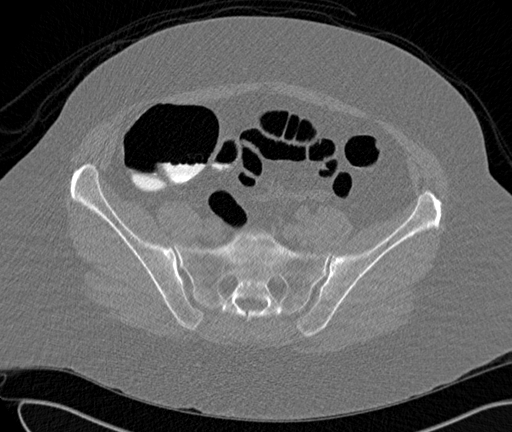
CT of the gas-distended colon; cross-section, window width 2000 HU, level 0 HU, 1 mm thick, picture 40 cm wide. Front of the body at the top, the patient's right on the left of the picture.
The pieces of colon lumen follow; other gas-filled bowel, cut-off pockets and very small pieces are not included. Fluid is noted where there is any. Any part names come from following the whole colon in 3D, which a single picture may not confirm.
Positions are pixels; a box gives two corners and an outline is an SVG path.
The fluid lies against the back wall of the bowel, so the patient is supine (lying on the back).
Height: about 5 cm below the iliac crests. Colon lumen: 5 pieces.
| Part | Side | Place | Width | Content |
| --- | --- | --- | --- | --- |
| stretch from the ascending colon to the cecum | on the patient's right | x1=124 y1=104 x2=218 y2=190 | 5.1 cm | about 20% fluid, tagged bright, near 870 HU, up to 18 mm deep, fluid at x1=161 y1=161 x2=209 y2=183 and x1=130 y1=168 x2=157 y2=190 |
| sigmoid colon | near the midline | outline M220 191L228 194L245 214L246 219L242 224L232 225L212 209L209 204V199L213 193Z | 1.7 cm | gas |
| transverse colon | near the midline | x1=261 y1=111 x2=287 y2=136 | 1.7 cm | gas |
| transverse colon | on the patient's left | outline M292 115L297 116L298 125L302 120L307 121L310 124L314 132L309 139H297L296 131L291 138H285V133Z | 1.2 cm | gas |
| sigmoid-descending junction | on the patient's left | x1=345 y1=136 x2=378 y2=166 | 2.3 cm | gas |